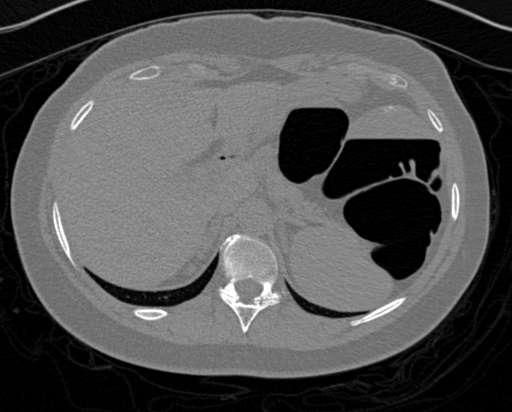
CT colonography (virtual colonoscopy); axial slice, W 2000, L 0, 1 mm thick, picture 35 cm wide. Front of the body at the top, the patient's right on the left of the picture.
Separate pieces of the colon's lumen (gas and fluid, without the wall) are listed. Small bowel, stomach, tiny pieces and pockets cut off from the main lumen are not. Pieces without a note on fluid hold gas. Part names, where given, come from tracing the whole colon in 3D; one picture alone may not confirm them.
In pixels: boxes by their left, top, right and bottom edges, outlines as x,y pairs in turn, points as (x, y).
Position: prone (face down), as the fluid layers on the anterior side.
Level: about 17 cm above the top of the iliac crests. The open lumen of the colon shows in 3 places.
1. Loop of colon, on the patient's left: (l=279, t=101, r=347, b=182); 4.0 cm wide; 5% of it is fluid, not tagged, about 20 HU, up to 6 mm deep, fluid at (l=299, t=101, r=340, b=109).
2. Loop of colon, on the patient's left: outline (384,105,409,108,437,133,437,166,425,181,417,176,416,162,411,157,407,161,408,171,402,161,397,163,400,175,390,174,339,197,327,196,324,182,349,140,351,124); 4.1 cm wide; about 35% fluid, untagged (60 HU), up to 26 mm deep, fluid at (l=348, t=105, r=439, b=142).
3. Loop of colon, on the patient's left: (l=344, t=179, r=440, b=278); 4.6 cm wide.